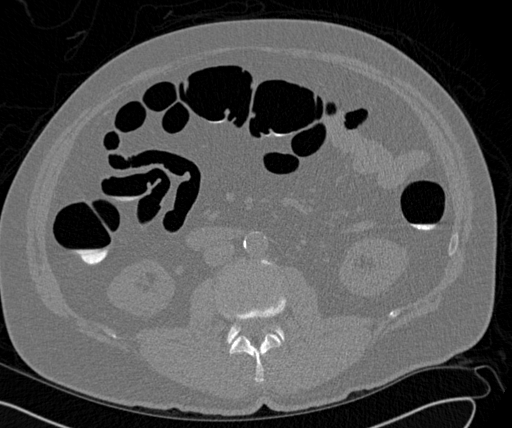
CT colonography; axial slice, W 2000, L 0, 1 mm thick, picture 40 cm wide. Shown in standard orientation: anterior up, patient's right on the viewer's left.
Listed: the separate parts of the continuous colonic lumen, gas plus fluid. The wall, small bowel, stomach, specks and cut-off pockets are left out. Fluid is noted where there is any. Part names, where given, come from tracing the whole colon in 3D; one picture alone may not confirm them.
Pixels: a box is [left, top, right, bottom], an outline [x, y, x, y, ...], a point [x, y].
Patient supine (face up): fluid settles along the posterior wall.
The slice lies about 8 cm above the top of the iliac crests. The open lumen of the colon shows in 5 places.
Ascending colon, on the patient's right, at [53, 203, 109, 263]: 3.5 cm wide, fluid fills about 20%, tagged bright, near 770 HU, up to 15 mm deep, fluid at [70, 245, 106, 263]. Ascending colon, on the patient's right, at outline [99, 200, 109, 203, 116, 209, 118, 213, 118, 224, 114, 230, 112, 230, 109, 227, 96, 210, 93, 203]: 1.3 cm wide. Transverse colon, on the patient's right, at [180, 66, 251, 126]: 3.5 cm wide. Transverse colon, near the midline, at [250, 80, 322, 136]: 3.8 cm wide. Descending colon, on the patient's left, at [401, 181, 444, 229]: 3.3 cm wide, about 10% fluid, tagged bright, near 740 HU, up to 5 mm deep, fluid at [412, 223, 435, 229].